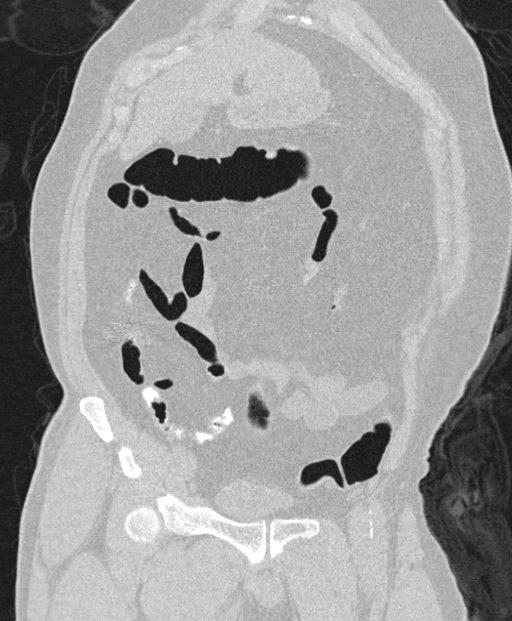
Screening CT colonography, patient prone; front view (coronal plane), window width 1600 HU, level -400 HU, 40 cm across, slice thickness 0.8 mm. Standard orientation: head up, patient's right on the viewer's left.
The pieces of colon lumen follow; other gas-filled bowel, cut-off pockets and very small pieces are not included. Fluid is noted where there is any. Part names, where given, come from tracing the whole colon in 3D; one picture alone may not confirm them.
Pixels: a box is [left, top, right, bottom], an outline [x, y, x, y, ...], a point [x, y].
4 separate pieces of colon lumen.
Transverse colon near the hepatic flexure, across the midline, at [125, 147, 305, 201]: 3.7 cm wide. Sigmoid colon, near the midline, at [250, 399, 267, 425]: 0.8 cm wide. Sigmoid colon, on the patient's left, at outline [325, 460, 331, 460, 335, 462, 342, 481, 342, 486, 340, 486, 335, 479, 327, 473, 323, 474, 313, 482, 307, 484, 303, 483, 301, 477, 302, 471, 305, 467, 310, 464]: 1.3 cm wide. Sigmoid colon, on the patient's left, at outline [381, 423, 387, 424, 389, 438, 376, 465, 376, 472, 371, 477, 349, 484, 342, 465, 343, 455, 365, 433, 374, 432, 375, 426]: 2.7 cm wide.